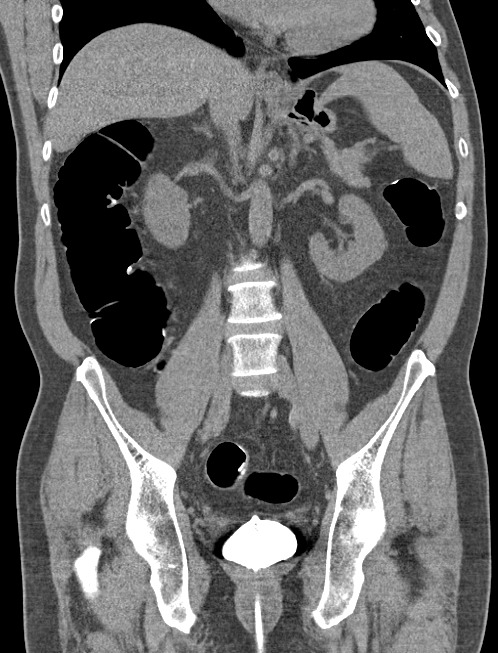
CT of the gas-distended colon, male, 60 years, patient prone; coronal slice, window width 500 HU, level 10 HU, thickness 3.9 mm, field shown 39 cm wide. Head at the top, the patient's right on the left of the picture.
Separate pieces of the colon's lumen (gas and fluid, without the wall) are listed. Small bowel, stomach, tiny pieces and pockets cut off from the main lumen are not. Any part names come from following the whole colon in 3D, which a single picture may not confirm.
Boxes give (left top right bottom), outlines (x y x y ...) and points (x y), in pixels.
Colon lumen: 7 pieces.
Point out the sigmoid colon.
Near the midline, (247 474 296 501), 2.1 cm wide, no fluid.
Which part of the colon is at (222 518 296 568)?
Rectum, 3.7 cm wide, filled with fluid, tagged (1290 HU).
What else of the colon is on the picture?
Stretch from the hepatic flexure to the cecum-ascending junction, on the patient's right, outline (92 135 120 149 138 165 130 181 127 177 123 184 115 184 121 189 117 198 110 192 104 195 108 201 106 210 119 206 125 211 128 223 123 228 133 231 138 243 140 254 127 265 125 274 146 275 160 292 165 309 157 352 136 365 111 357 98 344 93 322 109 317 91 315 128 298 112 299 91 310 85 307 75 284 55 198 61 169), 4.9 cm wide, gas, with bright residue at its wall.
Hepatic flexure, on the patient's right, outline (122 122 135 122 143 127 147 132 149 147 144 151 141 158 122 142 100 131 104 128), 2.0 cm wide, gas only.
Upper rectum or lowest sigmoid colon, near the midline, (208 443 244 485), 2.3 cm wide, gas-filled; some tagged residue lies along the wall.
Descending colon near the sigmoid colon, on the patient's left, outline (405 286 414 288 421 300 422 306 413 329 395 353 388 353 389 359 383 365 373 368 358 362 352 354 351 340 359 321 372 307 381 305 391 292 403 295 401 289), 3.7 cm wide, filled with gas.
Descending colon, on the patient's left, (385 179 441 245), 3.1 cm wide, gas only.